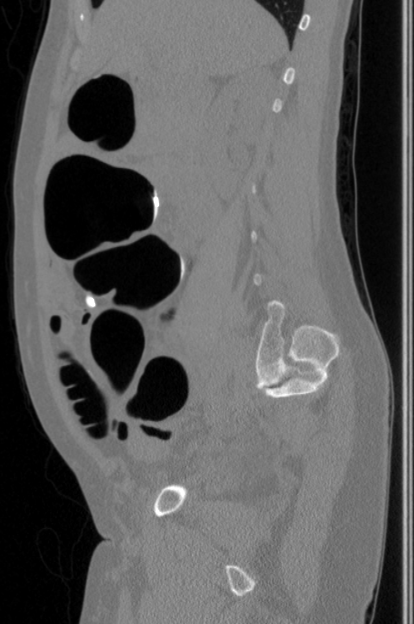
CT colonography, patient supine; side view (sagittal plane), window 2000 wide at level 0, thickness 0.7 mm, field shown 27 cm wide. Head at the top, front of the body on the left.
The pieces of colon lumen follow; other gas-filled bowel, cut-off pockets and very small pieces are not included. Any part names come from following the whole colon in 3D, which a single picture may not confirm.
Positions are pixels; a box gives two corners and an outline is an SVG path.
The plane lies 4 cm right of the midline. Colon lumen: 6 pieces.
Cecum at x1=45 y1=156 x2=158 y2=258: 5.5 cm wide, a little fluid, tagged (820 HU), up to 6 mm deep, fluid at x1=150 y1=192 x2=158 y2=218. Transverse colon at outline M72 364L81 367L102 399L105 430L100 437L93 436L88 430L98 423L96 421L83 424L81 421L83 416L78 414L75 409V404L86 398L69 397L68 390L77 384L69 383L65 385L61 379L62 367Z: 1.6 cm wide, no fluid. Right colic (hepatic) flexure at x1=69 y1=75 x2=133 y2=150: 3.9 cm wide, filled with gas. Cecum-ascending junction at outline M150 235L171 251L180 253L184 264L182 278L158 301L145 307L116 303V287L95 293L76 278L75 266L81 260L129 246Z: 4.1 cm wide, a little fluid, tagged bright, near 340 HU, up to 6 mm deep, fluid at x1=176 y1=253 x2=184 y2=279. Sigmoid colon at x1=91 y1=310 x2=143 y2=389: 3.4 cm wide, filled with gas. Sigmoid colon at x1=128 y1=358 x2=187 y2=420: 3.2 cm wide, gas-filled, no fluid.